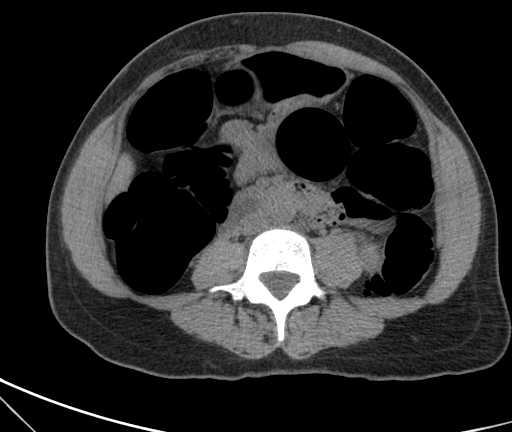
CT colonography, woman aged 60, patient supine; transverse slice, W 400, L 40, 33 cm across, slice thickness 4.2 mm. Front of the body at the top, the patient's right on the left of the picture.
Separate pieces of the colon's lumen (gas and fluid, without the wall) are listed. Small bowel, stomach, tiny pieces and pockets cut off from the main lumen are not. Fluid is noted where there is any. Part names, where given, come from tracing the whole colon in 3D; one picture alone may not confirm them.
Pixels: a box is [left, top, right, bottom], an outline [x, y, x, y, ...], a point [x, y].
Level: about 3 cm above the top of the iliac crests. 8 separate pieces of colon lumen.
1. Ascending colon near the right colic (hepatic) flexure, on the patient's right: outline [144, 174, 160, 176, 173, 185, 175, 192, 186, 193, 213, 224, 212, 234, 189, 257, 177, 278, 155, 292, 139, 289, 126, 280, 119, 267, 118, 238, 109, 236, 105, 228, 109, 209, 121, 197, 127, 199, 133, 212, 125, 234, 131, 235, 140, 227, 141, 216, 130, 188]; 4.1 cm wide.
2. Transverse colon, on the patient's right: [129, 71, 209, 150]; 3.5 cm wide.
3. Right colic (hepatic) flexure, on the patient's right: outline [198, 154, 215, 154, 224, 158, 222, 161, 203, 159, 206, 164, 218, 168, 221, 174, 207, 171, 202, 173, 206, 178, 220, 179, 225, 182, 216, 185, 219, 188, 227, 189, 228, 198, 225, 203, 214, 198, 211, 200, 216, 206, 224, 209, 224, 214, 220, 219, 199, 197, 192, 182, 180, 184, 176, 179, 183, 174, 181, 172, 172, 173, 169, 169, 173, 158]; 1.5 cm wide.
4. Transverse colon, on the patient's right: [224, 78, 243, 95]; 1.0 cm wide.
5. Sigmoid colon, near the midline: [278, 109, 348, 179]; 4.1 cm wide.
6. Transverse colon, on the patient's left: [345, 77, 414, 144]; 3.8 cm wide.
7. Sigmoid colon, on the patient's left: [351, 145, 430, 208]; 3.6 cm wide.
8. Descending colon, on the patient's left: [384, 216, 431, 292]; 2.4 cm wide.